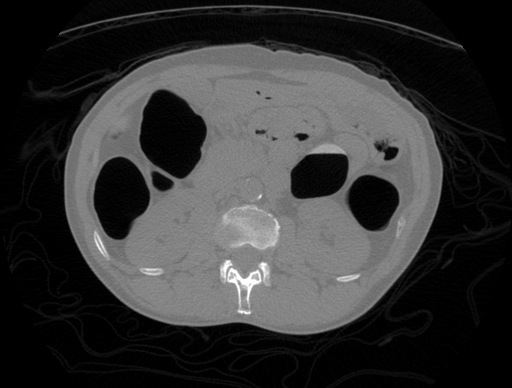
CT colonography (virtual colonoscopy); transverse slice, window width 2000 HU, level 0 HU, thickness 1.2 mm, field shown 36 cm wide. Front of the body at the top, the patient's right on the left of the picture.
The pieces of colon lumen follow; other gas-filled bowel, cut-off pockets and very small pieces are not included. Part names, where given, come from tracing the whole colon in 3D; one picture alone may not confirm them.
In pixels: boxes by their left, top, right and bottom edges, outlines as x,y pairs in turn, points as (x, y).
Position: prone, as the fluid layers on the front side.
The slice lies about 10 cm above the iliac crests. 5 separate pieces of colon lumen.
Colon, on the patient's right, at (l=94, t=157, r=148, b=238): 3.7 cm wide, no fluid. Colon, on the patient's right, at (l=140, t=91, r=205, b=177): 4.3 cm wide, filled with gas. Colon, on the patient's right, at (l=153, t=172, r=172, b=189): 0.9 cm wide, no fluid. Colon, on the patient's left, at (l=291, t=144, r=347, b=197): 3.2 cm wide, 15% of it is fluid, tagged bright, near 280 HU, up to 8 mm deep, fluid at (l=309, t=144, r=344, b=155). Colon, on the patient's left, at (l=349, t=176, r=397, b=229): 3.2 cm wide, gas only.
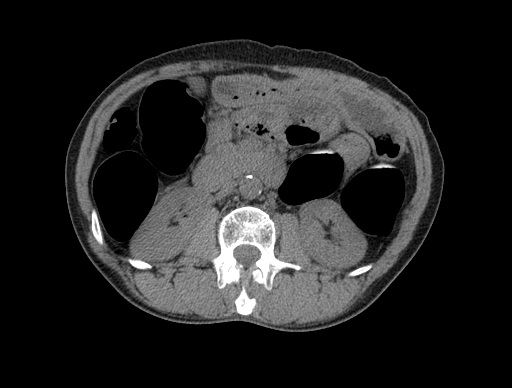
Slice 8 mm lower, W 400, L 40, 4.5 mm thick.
Colon lumen: 4 pieces.
Colon, on the patient's right, at (l=94, t=153, r=155, b=239): 4.2 cm wide, gas only. Colon, on the patient's right, at (l=141, t=81, r=204, b=172): 3.8 cm wide, gas-filled, no fluid. Colon, on the patient's left, at (l=280, t=150, r=340, b=203): 3.0 cm wide, under 5% fluid, contrast-tagged, about 200 HU, up to 4 mm deep, fluid at (l=315, t=150, r=331, b=154). Colon, on the patient's left, at (l=343, t=165, r=402, b=232): 3.7 cm wide, under 5% fluid, up to 4 mm deep, fluid at (l=375, t=165, r=392, b=170).
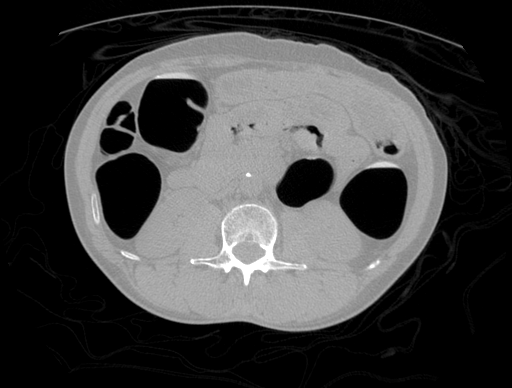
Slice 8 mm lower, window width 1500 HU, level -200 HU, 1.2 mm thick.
The open lumen of the colon shows in 4 places.
Colon, on the patient's right, at (l=96, t=154, r=160, b=238): 4.2 cm wide, gas-filled, no fluid. Colon, on the patient's right, at (l=138, t=72, r=206, b=151): 3.7 cm wide, 5% of it is fluid, contrast-tagged, about 240 HU, up to 6 mm deep, fluid at (l=154, t=72, r=195, b=80). Colon, on the patient's left, at (l=277, t=159, r=332, b=206): 2.8 cm wide, filled with gas. Colon, on the patient's left, at (l=340, t=162, r=406, b=238): 4.2 cm wide, about 5% fluid, tagged bright, near 280 HU, up to 6 mm deep, fluid at (l=368, t=162, r=397, b=169).